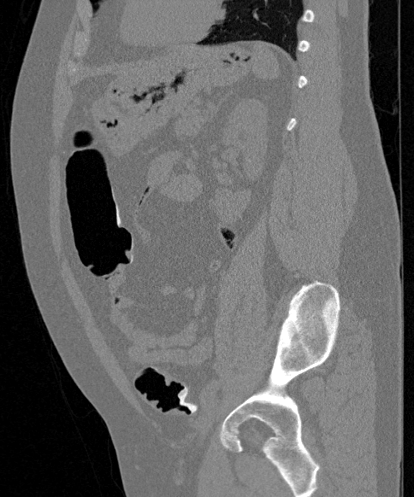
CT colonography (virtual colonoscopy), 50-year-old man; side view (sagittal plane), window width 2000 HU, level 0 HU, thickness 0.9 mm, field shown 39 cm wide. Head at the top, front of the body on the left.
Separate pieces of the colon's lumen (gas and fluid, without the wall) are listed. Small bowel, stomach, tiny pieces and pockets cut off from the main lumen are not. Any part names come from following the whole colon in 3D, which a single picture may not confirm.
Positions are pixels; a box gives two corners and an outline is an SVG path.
Patient supine: fluid settles along the posterior wall.
The plane lies 6 cm left of the midline. Colon lumen: 3 pieces.
1. Colonic loop: x1=66 y1=149 x2=130 y2=275; 4.5 cm wide; under 5% fluid, tagged (710 HU), up to 5 mm deep, fluid at x1=116 y1=219 x2=120 y2=225.
2. Colonic loop: x1=75 y1=132 x2=90 y2=146; 1.3 cm wide; gas only.
3. Colonic loop: outline M148 368L161 375L166 386L168 387L174 382L188 389L184 401L195 410L187 413L177 405L163 411L161 406H157L158 399L149 400L147 393H142L135 385L136 380Z; 2.1 cm wide; fluid fills about 15%, tagged (730 HU), up to 12 mm deep, fluid at x1=177 y1=388 x2=189 y2=405 and x1=188 y1=408 x2=195 y2=411.